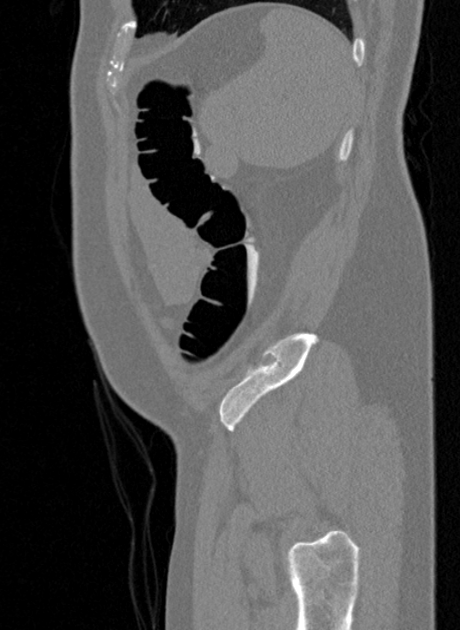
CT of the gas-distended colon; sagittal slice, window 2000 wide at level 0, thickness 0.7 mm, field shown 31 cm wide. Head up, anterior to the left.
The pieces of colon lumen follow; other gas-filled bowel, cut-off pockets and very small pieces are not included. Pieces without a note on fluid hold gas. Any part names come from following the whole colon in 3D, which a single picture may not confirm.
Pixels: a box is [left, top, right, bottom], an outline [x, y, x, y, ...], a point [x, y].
The fluid lies against the back wall of the bowel, so the patient is supine (face up).
The plane lies 12 cm left of the midline. Colon lumen: 2 pieces.
1. Descending colon near the splenic flexure: outline [151, 81, 186, 88, 191, 113, 181, 119, 195, 130, 200, 156, 191, 158, 200, 160, 211, 183, 234, 197, 249, 225, 240, 240, 213, 246, 198, 233, 198, 228, 214, 213, 212, 209, 189, 227, 168, 209, 168, 201, 162, 203, 153, 194, 150, 184, 158, 178, 143, 175, 139, 155, 158, 150, 139, 150, 138, 143, 147, 137, 137, 137, 135, 130, 136, 124, 144, 121, 139, 113, 150, 109, 139, 108, 137, 100]; 3.2 cm wide; a little fluid, tagged bright, near 450 HU, up to 7 mm deep, fluid at [191, 130, 200, 157].
2. Descending colon near the sigmoid colon: outline [245, 243, 253, 244, 258, 252, 250, 302, 245, 304, 236, 327, 215, 352, 197, 360, 186, 358, 183, 354, 197, 356, 180, 346, 182, 335, 196, 338, 184, 329, 195, 304, 202, 300, 217, 307, 223, 305, 203, 295, 201, 290, 208, 268, 217, 269, 212, 264, 214, 256, 220, 250]; 3.0 cm wide; fluid fills about 10%, contrast-tagged, about 550 HU, up to 10 mm deep, fluid at [244, 243, 258, 303].